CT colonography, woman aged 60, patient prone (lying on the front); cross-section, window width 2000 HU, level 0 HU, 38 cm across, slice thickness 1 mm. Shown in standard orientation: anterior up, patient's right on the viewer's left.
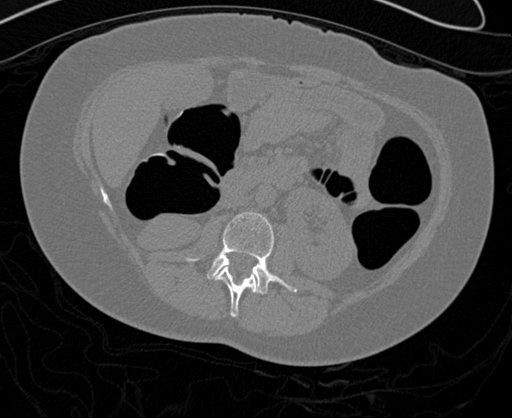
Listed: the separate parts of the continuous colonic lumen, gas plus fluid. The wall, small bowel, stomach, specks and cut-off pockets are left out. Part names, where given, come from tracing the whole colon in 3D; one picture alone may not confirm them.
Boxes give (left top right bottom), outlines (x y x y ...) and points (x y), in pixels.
The slice lies about 7 cm above the top of the iliac crests. Colon lumen: 4 pieces.
1. Right colic (hepatic) flexure running into the ascending colon, on the patient's right: (126 151 219 219); 3.8 cm wide; filled with gas.
2. Transverse colon running into the right colic (hepatic) flexure, near the midline: outline (207 105 224 106 220 111 227 117 234 114 239 123 232 167 222 175 208 157 181 143 171 144 168 140 172 124 185 110); 3.5 cm wide; no fluid.
3. Descending colon, on the patient's left: (352 208 419 268); 3.5 cm wide; gas-filled, no fluid.
4. Transverse colon, on the patient's left: (369 137 430 204); 4.0 cm wide; filled with gas.